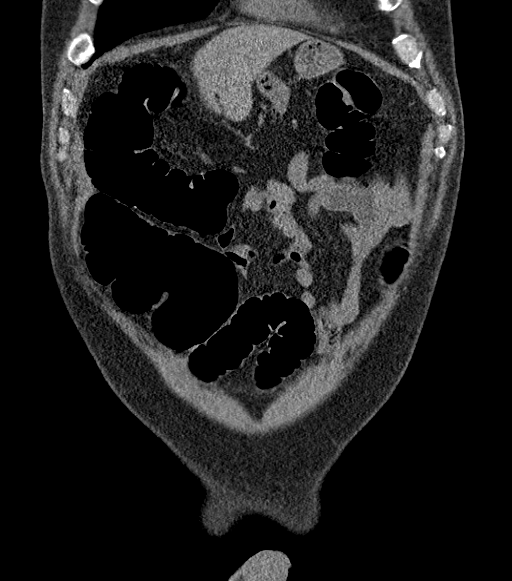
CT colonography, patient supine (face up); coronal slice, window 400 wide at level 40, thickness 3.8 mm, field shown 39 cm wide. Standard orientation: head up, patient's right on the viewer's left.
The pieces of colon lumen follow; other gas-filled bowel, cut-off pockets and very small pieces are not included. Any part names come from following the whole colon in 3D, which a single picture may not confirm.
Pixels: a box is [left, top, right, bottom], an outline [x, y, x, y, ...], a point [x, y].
Colon lumen: 6 pieces.
Stretch from the ascending colon to the cecum, on the patient's right, at outline [98, 194, 112, 200, 99, 211, 127, 208, 148, 229, 164, 231, 165, 238, 188, 237, 193, 244, 229, 262, 235, 277, 234, 306, 200, 342, 177, 347, 159, 335, 154, 315, 170, 298, 169, 290, 161, 289, 148, 309, 132, 311, 121, 307, 114, 297, 116, 275, 105, 283, 94, 276, 87, 261, 90, 243, 86, 239, 83, 242, 82, 235, 88, 203]: 5.0 cm wide, gas only. Transverse colon, on the patient's right, at outline [141, 64, 168, 71, 175, 83, 162, 107, 150, 107, 149, 94, 140, 103, 151, 122, 150, 143, 130, 151, 154, 152, 149, 164, 164, 162, 165, 179, 172, 170, 181, 171, 190, 190, 195, 178, 205, 182, 209, 172, 232, 175, 236, 189, 217, 231, 202, 232, 129, 205, 101, 190, 88, 171, 86, 152, 96, 149, 85, 145, 85, 131, 91, 116, 101, 114, 93, 105, 108, 95, 118, 97, 126, 72]: 3.8 cm wide, gas-filled, no fluid. Sigmoid colon, across the midline, at outline [275, 294, 306, 307, 314, 336, 310, 352, 298, 357, 298, 364, 289, 372, 276, 374, 270, 384, 258, 379, 260, 358, 270, 355, 273, 349, 271, 339, 285, 336, 279, 331, 288, 320, 282, 318, 274, 328, 269, 322, 265, 324, 265, 337, 251, 342, 250, 350, 235, 366, 210, 377, 201, 375, 192, 361, 198, 348, 207, 348, 218, 332, 231, 327, 232, 319, 248, 300, 263, 302, 264, 297]: 2.6 cm wide, no fluid. Transverse colon, on the patient's left, at outline [329, 83, 340, 92, 340, 102, 349, 108, 345, 114, 348, 116, 353, 112, 360, 113, 361, 118, 356, 122, 371, 127, 372, 132, 365, 140, 372, 145, 371, 151, 360, 159, 364, 166, 341, 174, 328, 171, 324, 164, 324, 157, 328, 152, 339, 157, 344, 154, 330, 148, 327, 140, 337, 130, 343, 131, 345, 124, 330, 128, 318, 116, 317, 97, 320, 89]: 2.1 cm wide, gas only. Transverse colon near the left colic (splenic) flexure, on the patient's left, at outline [343, 75, 353, 78, 359, 75, 366, 77, 379, 94, 380, 102, 378, 106, 369, 110, 366, 109, 362, 104, 359, 104, 351, 91, 338, 80, 338, 78]: 1.7 cm wide, filled with gas. Descending colon, on the patient's left, at outline [399, 249, 402, 249, 406, 252, 404, 259, 399, 265, 398, 270, 393, 274, 392, 273, 390, 276, 389, 265, 387, 263, 390, 261, 389, 257]: 0.9 cm wide, gas-filled, no fluid.